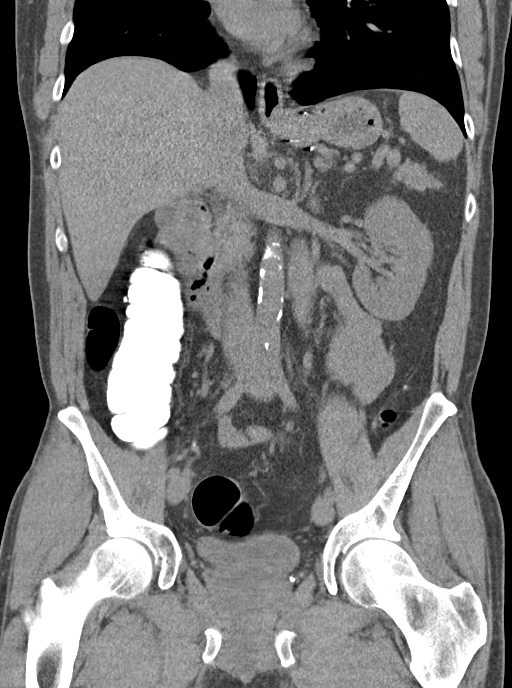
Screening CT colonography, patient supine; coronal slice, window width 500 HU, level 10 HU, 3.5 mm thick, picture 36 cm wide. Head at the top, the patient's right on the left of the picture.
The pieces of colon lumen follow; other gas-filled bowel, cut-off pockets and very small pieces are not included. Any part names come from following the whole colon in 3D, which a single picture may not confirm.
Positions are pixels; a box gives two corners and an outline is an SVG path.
3 separate pieces of colon lumen.
| Part | Side | Place | Width | Content |
| --- | --- | --- | --- | --- |
| ascending colon | on the patient's right | x1=108 y1=245 x2=181 y2=446 | 4.0 cm | filled with fluid, contrast-tagged, about 1060 HU |
| sigmoid colon | on the patient's right | x1=193 y1=477 x2=238 y2=524 | 2.5 cm | gas only |
| sigmoid colon | near the midline | outline M243 506L246 507L250 515V520L248 522L247 528H244L239 531H233L234 529L231 526L226 525L225 522L232 514Z | 1.3 cm | filled with gas |